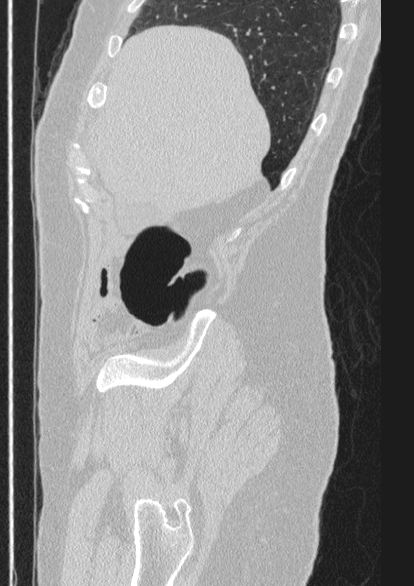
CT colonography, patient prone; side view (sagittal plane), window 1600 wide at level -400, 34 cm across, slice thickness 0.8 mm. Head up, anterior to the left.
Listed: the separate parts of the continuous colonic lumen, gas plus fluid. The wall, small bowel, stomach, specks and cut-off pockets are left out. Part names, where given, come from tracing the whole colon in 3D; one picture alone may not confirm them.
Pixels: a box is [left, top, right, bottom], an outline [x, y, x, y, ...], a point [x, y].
The plane lies 12 cm right of the midline. The open lumen of the colon shows in one place.
Cecum near the ascending colon at [120, 227, 204, 325]: 4.2 cm wide, gas only.